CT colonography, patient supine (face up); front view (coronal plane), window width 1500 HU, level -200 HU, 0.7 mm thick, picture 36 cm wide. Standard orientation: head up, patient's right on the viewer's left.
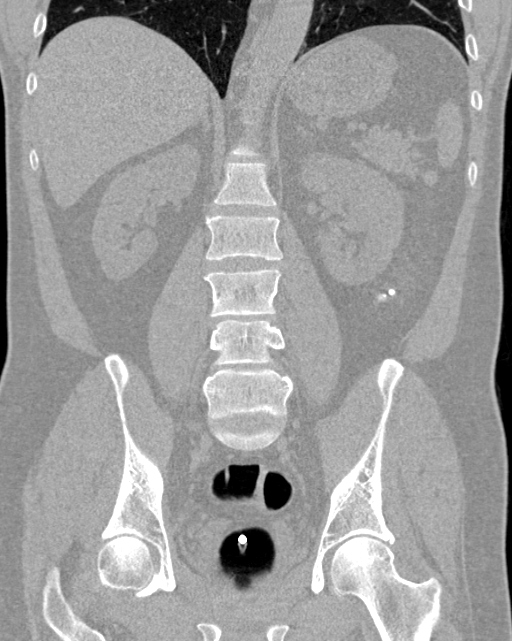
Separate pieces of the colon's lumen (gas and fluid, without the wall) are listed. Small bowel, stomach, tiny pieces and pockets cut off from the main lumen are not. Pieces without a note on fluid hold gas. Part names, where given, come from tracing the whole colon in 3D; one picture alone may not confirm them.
In pixels: boxes by their left, top, right and bottom edges, outlines as x,y pairs in turn, points as (x, y).
The open lumen of the colon shows in 3 places.
1. Rectosigmoid region, near the midline: (l=214, t=465, r=258, b=496); 1.8 cm wide.
2. Rectum, near the midline: (l=220, t=529, r=273, b=574); 2.9 cm wide; gas, with bright residue at its wall.
3. Sigmoid colon, near the midline: (l=264, t=473, r=290, b=509); 1.8 cm wide.